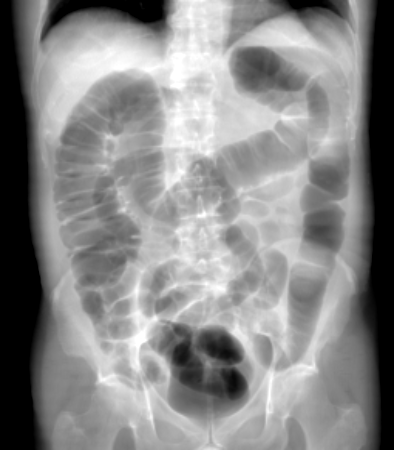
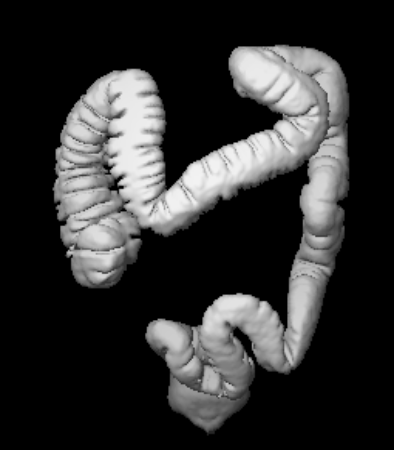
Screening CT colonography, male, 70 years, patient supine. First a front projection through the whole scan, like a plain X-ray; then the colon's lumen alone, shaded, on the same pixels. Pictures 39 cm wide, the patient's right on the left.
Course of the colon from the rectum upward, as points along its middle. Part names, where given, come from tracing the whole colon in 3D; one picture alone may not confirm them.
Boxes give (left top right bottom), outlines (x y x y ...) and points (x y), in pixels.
Rectum: (205 425) -> (191 396) -> (194 359) -> (207 347).
Upper rectum or lowest sigmoid colon: (207 347) -> (222 347) -> (185 346).
Sigmoid colon: (185 346) -> (165 338) -> (174 335) -> (185 368) -> (205 379) -> (238 381) -> (230 362) -> (215 334) -> (237 309) -> (267 330) -> (274 357) -> (298 338) -> (302 319).
Junction of the sigmoid and descending colon: (302 319) -> (310 289) -> (317 254) -> (324 241).
Descending colon: (324 241) -> (323 212) -> (330 177) -> (339 148) -> (325 113) -> (327 84).
Splenic flexure: (327 84) -> (301 64) -> (271 63).
Transverse colon: (271 63) -> (247 67) -> (256 76) -> (292 92) -> (309 124) -> (284 152) -> (250 165) -> (214 180) -> (183 207) -> (153 207) -> (140 174) -> (138 135) -> (140 116).
Right colic (hepatic) flexure: (140 116) -> (128 89) -> (102 110).
Ascending colon: (102 110) -> (85 145) -> (86 183).
Cecum-ascending junction: (86 183) -> (101 220).
Cecum: (101 220) -> (102 240) -> (99 238).
The colon measures 171 cm along its middle. Gas 2,310 mL, fluid 180 mL. Widest in the rectum, 4.3 cm. Above the top of the iliac crests, the splenic flexure rises 17 cm and the hepatic flexure 14 cm.